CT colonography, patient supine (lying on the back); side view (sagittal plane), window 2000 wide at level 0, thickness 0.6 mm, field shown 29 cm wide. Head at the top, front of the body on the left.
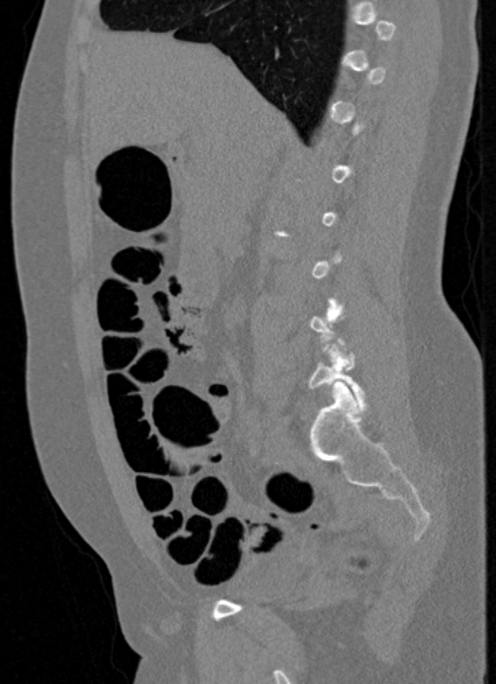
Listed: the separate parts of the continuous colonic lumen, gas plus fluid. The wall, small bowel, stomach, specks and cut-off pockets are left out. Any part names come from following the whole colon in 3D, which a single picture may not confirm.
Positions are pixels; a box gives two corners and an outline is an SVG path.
The plane lies 2 cm right of the midline. 3 separate pieces of colon lumen.
Hepatic flexure at x1=97 y1=146 x2=170 y2=231: 4.0 cm wide, filled with gas. Cecum at x1=153 y1=386 x2=217 y2=445: 2.9 cm wide, gas only. Sigmoid colon at x1=267 y1=474 x2=311 y2=511: 1.8 cm wide, no fluid.